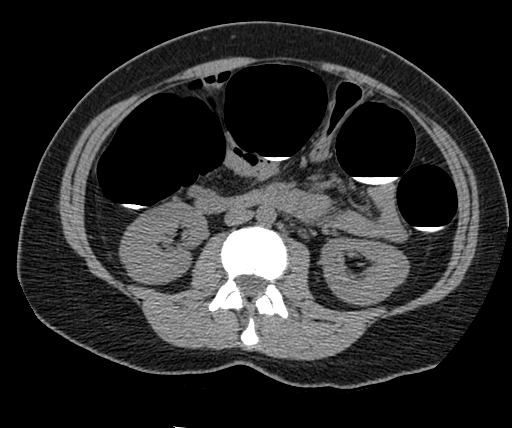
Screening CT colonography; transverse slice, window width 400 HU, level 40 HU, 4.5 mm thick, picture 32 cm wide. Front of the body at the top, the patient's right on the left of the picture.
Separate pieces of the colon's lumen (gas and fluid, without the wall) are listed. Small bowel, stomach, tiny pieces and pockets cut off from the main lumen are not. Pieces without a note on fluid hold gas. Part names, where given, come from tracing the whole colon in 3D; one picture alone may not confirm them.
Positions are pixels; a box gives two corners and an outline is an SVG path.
Position: supine (lying on the back), as the fluid layers on the posterior side.
Level: about 6 cm above the iliac crests. Colon lumen: 4 pieces.
Ascending colon near the hepatic flexure, on the patient's right, at x1=98 y1=95 x2=222 y2=204: 5.2 cm wide, gas, with bright residue at its wall. Transverse colon near the hepatic flexure, near the midline, at x1=227 y1=66 x2=325 y2=160: 5.3 cm wide, a little fluid, tagged (620 HU), up to 3 mm deep, fluid at x1=266 y1=156 x2=287 y2=160. Transverse colon, on the patient's left, at x1=337 y1=111 x2=413 y2=184: 4.2 cm wide, about 5% fluid, contrast-tagged, about 790 HU, up to 6 mm deep, fluid at x1=353 y1=176 x2=396 y2=184. Descending colon, on the patient's left, at x1=398 y1=166 x2=456 y2=230: 3.5 cm wide, fluid fills about 5%, contrast-tagged, about 300 HU, up to 4 mm deep, fluid at x1=414 y1=224 x2=442 y2=230.